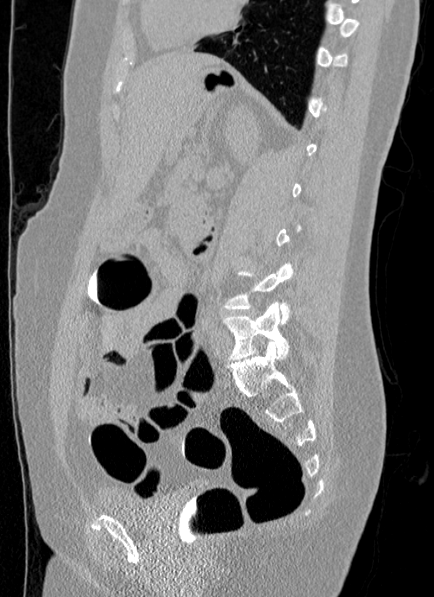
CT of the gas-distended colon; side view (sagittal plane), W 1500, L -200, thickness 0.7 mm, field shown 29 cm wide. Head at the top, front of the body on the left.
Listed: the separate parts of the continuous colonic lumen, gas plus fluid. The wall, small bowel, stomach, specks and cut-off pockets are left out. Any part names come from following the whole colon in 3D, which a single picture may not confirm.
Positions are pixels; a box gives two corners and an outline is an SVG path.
Patient prone: fluid settles along the anterior wall.
The plane lies 3 cm left of the midline. Colon lumen: 5 pieces.
1. Transverse colon: x1=88 y1=256 x2=150 y2=309; 3.2 cm wide; about 10% fluid, contrast-tagged, about 940 HU, up to 9 mm deep, fluid at x1=88 y1=271 x2=100 y2=303.
2. Sigmoid colon: x1=92 y1=425 x2=145 y2=482; 2.6 cm wide; no fluid.
3. Rectum: x1=180 y1=489 x2=242 y2=533; 2.7 cm wide; fluid fills about 15%, contrast-tagged, about 1260 HU, fluid at x1=180 y1=496 x2=197 y2=526.
4. Sigmoid colon: x1=185 y1=428 x2=224 y2=468; 2.2 cm wide; gas-filled, no fluid.
5. Upper rectum or lowest sigmoid colon: outline M230 407L248 415L259 431L280 442L299 464L304 493L289 513L258 522L251 518L246 502L259 488L240 486L233 478L232 446L220 420L221 413Z; 3.6 cm wide; gas-filled, no fluid.